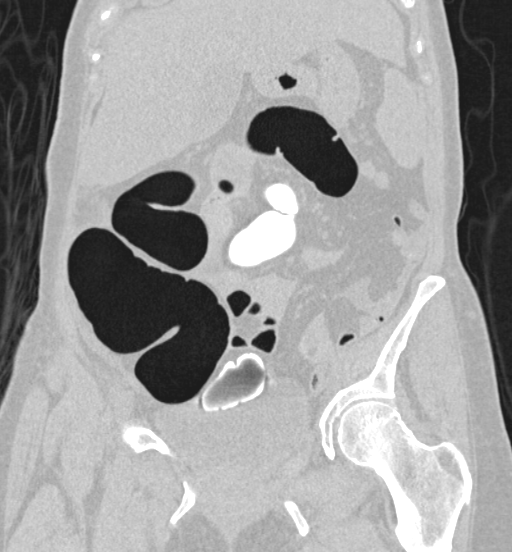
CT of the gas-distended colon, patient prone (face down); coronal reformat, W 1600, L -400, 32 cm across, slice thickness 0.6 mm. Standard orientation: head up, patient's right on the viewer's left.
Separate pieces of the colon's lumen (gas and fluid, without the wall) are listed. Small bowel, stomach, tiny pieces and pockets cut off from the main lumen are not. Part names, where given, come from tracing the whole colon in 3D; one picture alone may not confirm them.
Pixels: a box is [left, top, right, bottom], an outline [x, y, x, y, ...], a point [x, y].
The open lumen of the colon shows in 5 places.
Colon, on the patient's right, at outline [92, 228, 112, 233, 147, 266, 180, 275, 185, 282, 195, 280, 203, 284, 224, 310, 228, 325, 226, 344, 206, 381, 189, 399, 161, 401, 135, 373, 144, 353, 175, 336, 179, 324, 141, 349, 120, 352, 100, 340, 81, 309, 70, 283, 69, 254, 76, 239]: 5.3 cm wide, gas-filled, no fluid. Colon, on the patient's right, at [112, 172, 206, 269]: 3.4 cm wide, gas-filled, no fluid. Colon, near the midline, at outline [247, 353, 264, 361, 268, 379, 266, 385, 251, 399, 228, 408, 212, 410, 203, 408, 197, 401, 220, 376, 228, 362, 236, 361]: 2.5 cm wide, part gas, part fluid. Colon, near the midline, at outline [275, 184, 288, 187, 296, 202, 291, 244, 280, 253, 255, 264, 233, 262, 229, 248, 238, 233, 260, 215, 273, 218, 286, 214, 276, 209, 267, 198, 268, 188]: 2.5 cm wide, filled with fluid, contrast-tagged, about 1250 HU. Colon, on the patient's left, at outline [282, 106, 320, 115, 335, 132, 330, 139, 341, 140, 356, 165, 354, 182, 344, 194, 330, 195, 318, 189, 278, 145, 273, 153, 266, 153, 250, 144, 248, 133, 257, 115]: 3.2 cm wide, gas only.